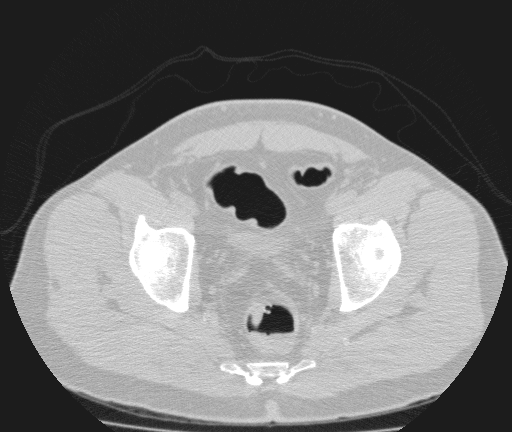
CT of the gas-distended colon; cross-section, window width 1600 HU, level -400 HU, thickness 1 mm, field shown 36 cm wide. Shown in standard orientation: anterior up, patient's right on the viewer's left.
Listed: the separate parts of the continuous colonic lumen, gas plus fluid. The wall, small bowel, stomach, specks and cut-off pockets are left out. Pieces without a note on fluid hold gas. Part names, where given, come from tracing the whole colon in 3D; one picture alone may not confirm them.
Positions are pixels; a box gives two corners and an outline is an SVG path.
Position: supine (lying on the back), as the fluid layers on the posterior side.
Height: about 11 cm below the iliac crests. The open lumen of the colon shows in 3 places.
Sigmoid colon, near the midline, at outline M228 168H233L237 175L248 173L259 176L265 187L282 203L284 216L281 221L271 226H263L255 217L239 218L233 204L221 205L216 200L210 183L215 176Z: 2.6 cm wide. Rectum, near the midline, at x1=248 y1=306 x2=294 y2=356: 2.7 cm wide, 60% of it is fluid, not tagged, about 40 HU, up to 21 mm deep, fluid at x1=248 y1=327 x2=294 y2=356. Sigmoid colon, on the patient's left, at x1=295 y1=168 x2=329 y2=185: 1.2 cm wide.